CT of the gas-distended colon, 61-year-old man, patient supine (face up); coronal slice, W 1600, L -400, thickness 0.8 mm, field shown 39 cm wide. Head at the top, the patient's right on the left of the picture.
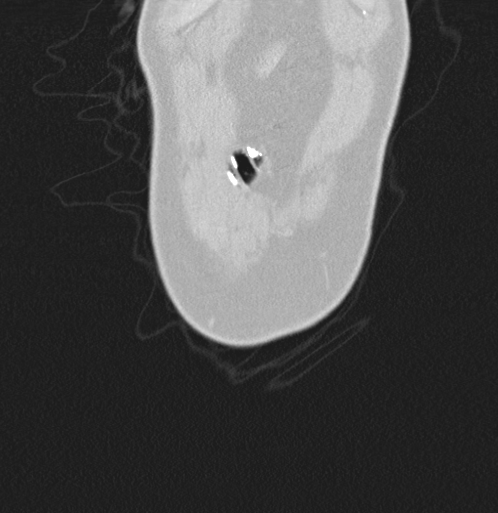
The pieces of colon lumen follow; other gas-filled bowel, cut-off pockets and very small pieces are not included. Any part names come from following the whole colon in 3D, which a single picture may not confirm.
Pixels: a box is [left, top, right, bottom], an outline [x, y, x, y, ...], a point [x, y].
The open lumen of the colon shows in one place.
1. Transverse colon, near the midline: outline [239, 154, 244, 155, 247, 158, 254, 171, 247, 181, 243, 179, 238, 170, 238, 163, 235, 155]; 1.1 cm wide; gas-filled; some tagged residue lies along the wall.